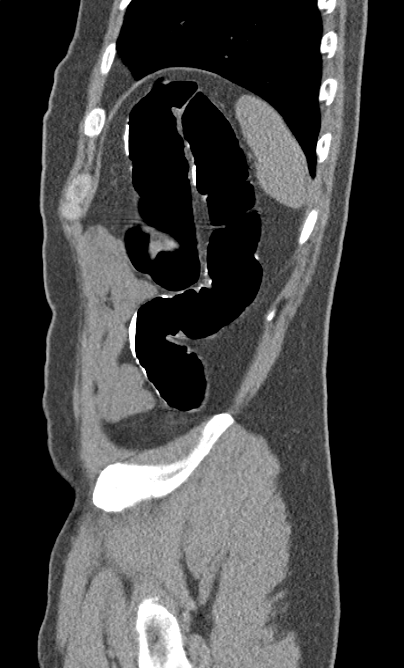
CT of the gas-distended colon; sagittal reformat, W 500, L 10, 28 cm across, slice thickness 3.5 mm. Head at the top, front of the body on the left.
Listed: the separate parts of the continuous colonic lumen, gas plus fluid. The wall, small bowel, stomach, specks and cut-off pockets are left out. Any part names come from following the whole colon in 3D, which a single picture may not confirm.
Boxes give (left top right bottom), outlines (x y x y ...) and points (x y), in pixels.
Patient prone (face down): fluid settles along the front wall.
The plane lies 11 cm left of the midline. Colon lumen: 2 pieces.
Splenic flexure running into the transverse colon at outline (174 82 195 85 179 107 172 104 168 109 186 164 192 247 198 262 196 279 176 290 159 283 150 272 137 269 130 256 127 242 135 229 146 237 144 253 150 264 159 254 179 255 185 243 175 233 155 226 158 223 141 211 143 200 133 177 135 162 125 153 124 139 126 125 130 123 127 119 136 105 155 88): 3.6 cm wide, under 5% fluid, tagged bright, near 630 HU, up to 4 mm deep, fluid at (124 124 129 154). Descending colon near the splenic flexure at outline (199 93 227 122 241 151 246 171 242 182 250 185 252 191 252 203 241 214 243 218 255 214 258 220 251 255 261 272 252 299 216 330 193 337 178 328 163 336 163 342 185 347 186 356 193 354 201 367 203 388 199 401 183 409 166 400 140 359 133 356 129 330 133 316 155 299 171 300 188 291 199 294 202 288 215 291 209 270 209 245 216 230 226 229 229 223 215 224 212 218 210 193 199 191 196 157 185 134 184 113): 3.3 cm wide, a little fluid, tagged bright, near 1200 HU, up to 6 mm deep, fluid at (129 316 137 354).